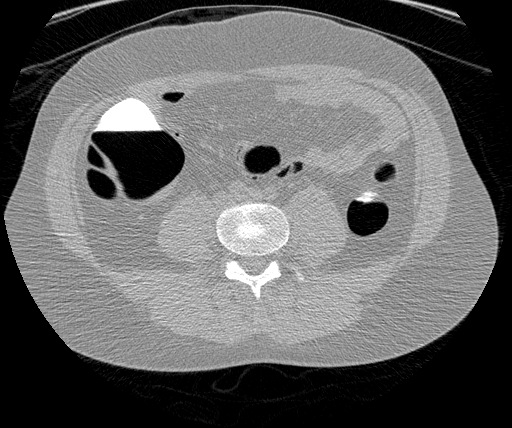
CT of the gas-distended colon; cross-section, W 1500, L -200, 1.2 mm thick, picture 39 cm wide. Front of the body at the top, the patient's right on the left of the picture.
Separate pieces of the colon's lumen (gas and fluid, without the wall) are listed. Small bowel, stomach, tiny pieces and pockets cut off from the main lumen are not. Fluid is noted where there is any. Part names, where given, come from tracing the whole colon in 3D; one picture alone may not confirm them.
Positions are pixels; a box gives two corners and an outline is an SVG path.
Patient prone (lying on the front): fluid settles along the front wall.
Level: about 1 cm above the top of the iliac crests. Colon lumen: 6 pieces.
1. Loop of colon, on the patient's right: x1=88 y1=146 x2=103 y2=166; 0.8 cm wide.
2. Loop of colon, on the patient's right: x1=88 y1=170 x2=114 y2=198; 1.5 cm wide.
3. Loop of colon, on the patient's right: outline M129 98L148 108L157 126L183 153L182 165L173 178L141 198L126 194L119 171L92 139L105 113Z; 4.8 cm wide; 30% of it is fluid, tagged (1170 HU), up to 28 mm deep, fluid at x1=94 y1=98 x2=162 y2=133.
4. Loop of colon, near the midline: x1=245 y1=146 x2=279 y2=172; 1.9 cm wide.
5. Loop of colon, on the patient's left: x1=348 y1=192 x2=387 y2=235; 2.8 cm wide; 15% of it is fluid, tagged bright, near 440 HU, up to 9 mm deep, fluid at x1=356 y1=192 x2=379 y2=203.
6. Loop of colon, on the patient's left: x1=376 y1=165 x2=393 y2=180; 0.7 cm wide.
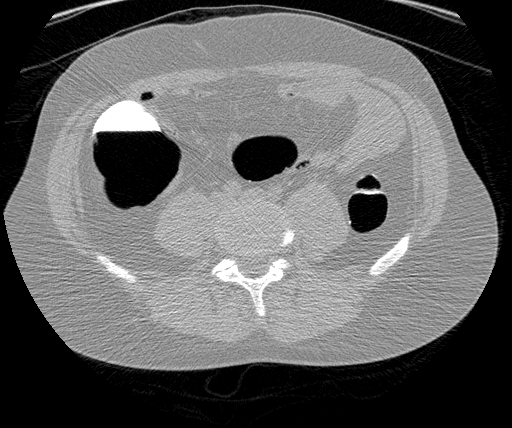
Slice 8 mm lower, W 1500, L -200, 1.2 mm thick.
Colon lumen: 4 pieces.
1. Loop of colon, on the patient's right: x1=94 y1=101 x2=180 y2=207; 5.6 cm wide; 25% of it is fluid, tagged bright, near 1170 HU, up to 25 mm deep, fluid at x1=96 y1=101 x2=159 y2=133.
2. Loop of colon, near the midline: x1=232 y1=136 x2=296 y2=180; 3.2 cm wide.
3. Loop of colon, on the patient's left: x1=348 y1=191 x2=386 y2=231; 2.7 cm wide.
4. Loop of colon, on the patient's left: x1=357 y1=176 x2=379 y2=187; 0.8 cm wide.
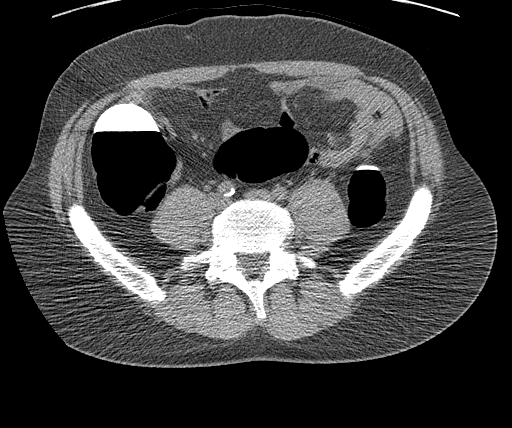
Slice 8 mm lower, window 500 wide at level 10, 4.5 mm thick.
4 separate pieces of colon lumen.
1. Loop of colon, on the patient's right: x1=92 y1=104 x2=174 y2=214; 5.5 cm wide; about 20% fluid, contrast-tagged, about 1130 HU, up to 23 mm deep, fluid at x1=95 y1=104 x2=157 y2=133.
2. Loop of colon, on the patient's right: x1=146 y1=186 x2=165 y2=209; 0.6 cm wide.
3. Loop of colon, near the midline: x1=218 y1=128 x2=306 y2=181; 3.9 cm wide.
4. Loop of colon, on the patient's left: x1=349 y1=171 x2=384 y2=226; 2.6 cm wide; gas, with bright residue at its wall.